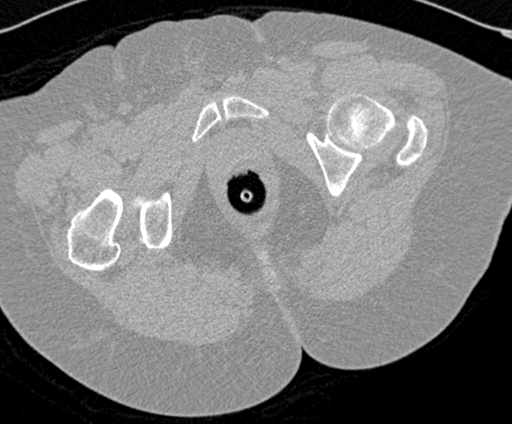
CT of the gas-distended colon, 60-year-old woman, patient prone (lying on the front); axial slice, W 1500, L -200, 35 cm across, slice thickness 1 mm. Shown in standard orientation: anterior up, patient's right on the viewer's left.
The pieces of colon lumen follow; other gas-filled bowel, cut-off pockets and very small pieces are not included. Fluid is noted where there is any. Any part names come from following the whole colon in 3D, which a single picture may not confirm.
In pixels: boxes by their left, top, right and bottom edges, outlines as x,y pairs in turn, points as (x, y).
Height: about 15 cm below the top of the iliac crests. Colon lumen: one piece.
Rectum, near the midline, at outline (249,171,257,175,257,179,263,186,264,197,259,207,245,212,237,209,231,203,228,196,228,183,234,177,237,178,247,175): 2.3 cm wide.